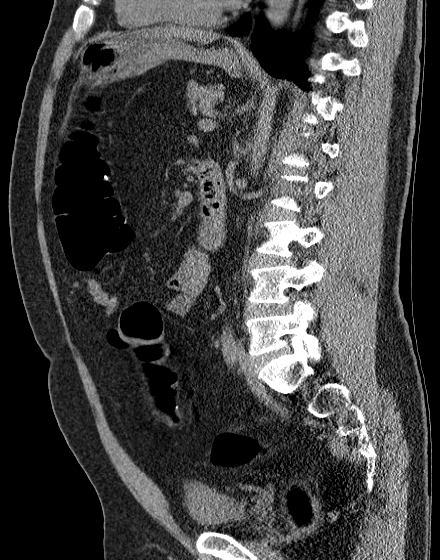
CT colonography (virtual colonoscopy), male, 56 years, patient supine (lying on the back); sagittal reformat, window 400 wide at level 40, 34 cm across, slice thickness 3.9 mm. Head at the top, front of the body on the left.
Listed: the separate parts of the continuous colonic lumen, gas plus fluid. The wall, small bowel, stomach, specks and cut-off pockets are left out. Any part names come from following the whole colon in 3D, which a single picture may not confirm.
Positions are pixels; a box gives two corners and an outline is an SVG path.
The plane lies 2 cm left of the midline. Colon lumen: 4 pieces.
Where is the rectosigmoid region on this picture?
x1=214 y1=436 x2=255 y2=462, 1.9 cm wide, gas-filled, no fluid.
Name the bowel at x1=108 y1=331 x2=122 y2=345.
Sigmoid colon, 0.7 cm wide, no fluid.
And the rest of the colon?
Transverse colon, outline M78 135L89 139L105 168L100 180L111 191L101 199L117 203L119 211L110 216L123 220L116 230L121 231L123 226L129 230L123 247L105 251L88 268H79L69 260L61 240L57 218L69 217L72 210L56 212L53 205L57 188L80 185L57 182L60 167L87 165L65 162L62 157L70 142L89 144V140Z, 4.0 cm wide, no fluid.
Sigmoid colon, x1=121 y1=303 x2=161 y2=337, 2.3 cm wide, gas only.